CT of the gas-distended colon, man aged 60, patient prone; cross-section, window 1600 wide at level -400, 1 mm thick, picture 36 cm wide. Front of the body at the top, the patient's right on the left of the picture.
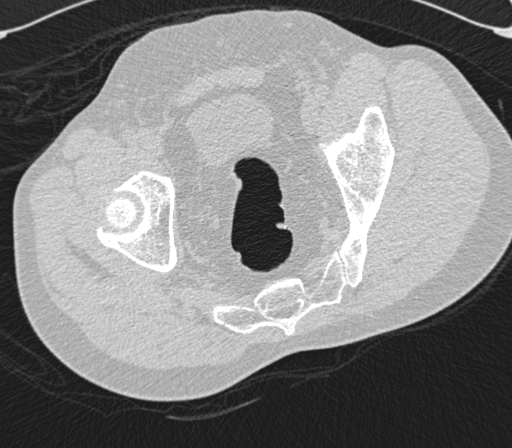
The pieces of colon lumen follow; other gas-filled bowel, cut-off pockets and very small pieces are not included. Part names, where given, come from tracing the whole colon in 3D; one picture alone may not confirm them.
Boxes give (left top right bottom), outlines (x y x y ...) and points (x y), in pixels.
The slice lies about 12 cm below the iliac crests. Colon lumen: one piece.
Colonic loop, near the midline, at (232 158 291 270): 3.3 cm wide, filled with gas.
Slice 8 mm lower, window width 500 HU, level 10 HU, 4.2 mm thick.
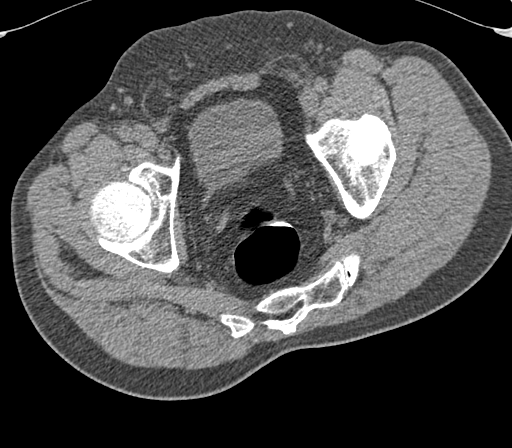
One piece of colon lumen.
Rectum, near the midline, at (235 227 298 281): 3.5 cm wide, gas, with bright residue at its wall.
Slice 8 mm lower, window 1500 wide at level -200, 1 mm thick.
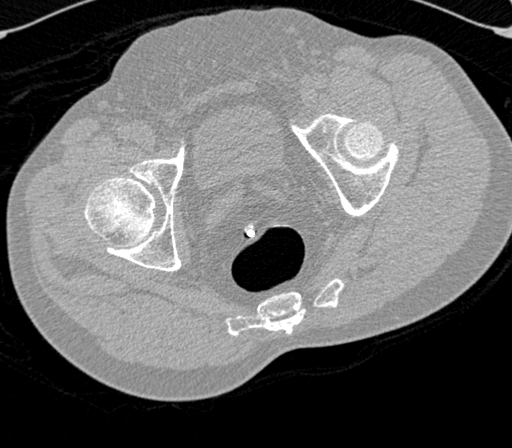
The open lumen of the colon shows in one place.
Rectum, near the midline, at (232 228 303 291): 3.5 cm wide, gas-filled, no fluid.